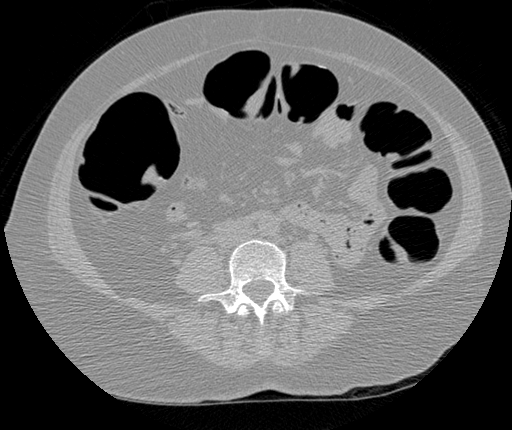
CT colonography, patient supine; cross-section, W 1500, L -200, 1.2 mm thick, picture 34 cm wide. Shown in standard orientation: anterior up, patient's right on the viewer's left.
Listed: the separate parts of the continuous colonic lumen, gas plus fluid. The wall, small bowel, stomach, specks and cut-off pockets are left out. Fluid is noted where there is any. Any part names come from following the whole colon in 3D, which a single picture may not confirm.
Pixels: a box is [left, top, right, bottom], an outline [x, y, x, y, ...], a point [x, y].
The slice lies about 2 cm above the iliac crests. Colon lumen: 10 pieces.
| Part | Side | Place | Width |
| --- | --- | --- | --- |
| ascending colon near the cecum | on the patient's right | [79, 92, 179, 202] | 4.8 cm |
| ascending colon | on the patient's right | [91, 198, 116, 210] | 0.5 cm |
| transverse colon | near the midline | outline [246, 51, 264, 53, 268, 57, 269, 68, 257, 88, 239, 109, 243, 113, 241, 117, 211, 103, 204, 94, 204, 84, 208, 73, 216, 65, 236, 53] | 3.0 cm |
| transverse colon | near the midline | [261, 78, 275, 117] | 0.6 cm |
| transverse colon | on the patient's left | [282, 65, 337, 122] | 3.0 cm |
| transverse colon | on the patient's left | [361, 102, 430, 155] | 2.7 cm |
| descending colon | on the patient's left | [380, 238, 394, 260] | 0.7 cm |
| transverse colon | on the patient's left | [388, 168, 451, 212] | 2.6 cm |
| descending colon | on the patient's left | [389, 216, 438, 259] | 2.4 cm |
| transverse colon | on the patient's left | [393, 151, 430, 167] | 0.5 cm |